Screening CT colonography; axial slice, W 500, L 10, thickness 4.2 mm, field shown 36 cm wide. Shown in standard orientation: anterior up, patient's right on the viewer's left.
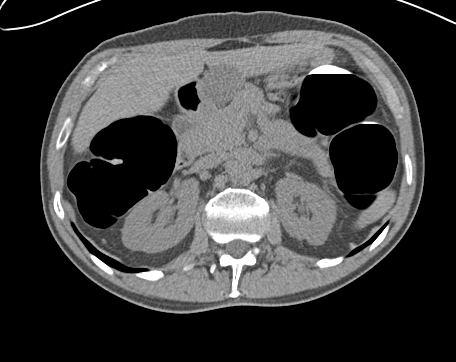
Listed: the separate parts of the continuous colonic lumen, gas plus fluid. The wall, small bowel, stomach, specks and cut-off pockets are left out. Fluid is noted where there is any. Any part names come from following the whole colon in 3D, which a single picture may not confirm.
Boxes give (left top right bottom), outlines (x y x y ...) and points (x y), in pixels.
Patient prone: fluid settles along the anterior wall.
The slice lies about 10 cm above the iliac crests. 4 separate pieces of colon lumen.
1. Transverse colon running into the right colic (hepatic) flexure, on the patient's right: outline (139 117 154 118 156 126 166 126 171 131 175 141 171 171 155 189 143 185 146 194 122 213 105 212 112 222 94 225 81 212 78 197 68 185 69 175 83 162 89 170 95 167 94 160 123 165 122 157 97 154 91 145 112 124); 4.1 cm wide.
2. Transverse colon near the left colic (splenic) flexure, on the patient's left: (292 65 375 133); 4.6 cm wide; about 5% fluid, tagged bright, near 1070 HU, up to 9 mm deep, fluid at (309 65 349 75).
3. Descending colon near the left colic (splenic) flexure, on the patient's left: (330 125 396 191); 4.9 cm wide; gas-filled; some tagged residue lies along the wall.
4. Descending colon, on the patient's left: (347 197 371 206); 0.7 cm wide.